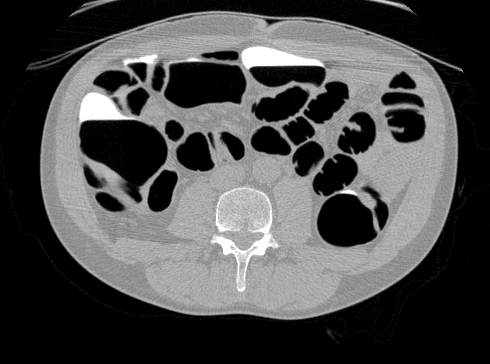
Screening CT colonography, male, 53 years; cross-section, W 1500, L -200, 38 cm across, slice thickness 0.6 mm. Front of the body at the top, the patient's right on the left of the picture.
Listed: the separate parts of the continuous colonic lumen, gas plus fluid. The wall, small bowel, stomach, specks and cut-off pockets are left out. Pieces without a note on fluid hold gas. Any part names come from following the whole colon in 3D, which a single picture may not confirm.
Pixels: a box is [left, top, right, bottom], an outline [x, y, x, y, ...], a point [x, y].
Patient prone: fluid settles along the front wall.
Height: about 2 cm above the iliac crests. The open lumen of the colon shows in 8 places.
1. Colonic loop, on the patient's right: outline [89, 93, 107, 97, 121, 115, 152, 127, 163, 138, 165, 159, 135, 187, 139, 201, 129, 193, 127, 180, 83, 151, 80, 112, 82, 100]; 4.3 cm wide; about 20% fluid, contrast-tagged, about 930 HU, up to 24 mm deep, fluid at [80, 93, 132, 123].
2. Colonic loop, on the patient's right: [85, 167, 99, 186]; 0.6 cm wide.
3. Colonic loop, on the patient's right: outline [99, 193, 108, 194, 115, 199, 122, 206, 122, 208, 119, 210, 110, 210, 104, 207, 96, 198, 97, 194]; 1.0 cm wide.
4. Colonic loop, on the patient's right: outline [144, 56, 148, 57, 148, 63, 145, 64, 145, 76, 142, 80, 130, 66, 132, 64, 128, 61, 130, 59, 136, 59]; 1.1 cm wide; about 45% fluid, tagged (630 HU), up to 8 mm deep, fluid at [128, 56, 148, 65].
5. Colonic loop, on the patient's right: [165, 63, 245, 107]; 3.4 cm wide.
6. Colonic loop, on the patient's left: [247, 47, 324, 85]; 2.8 cm wide; 50% of it is fluid, tagged (850 HU), up to 17 mm deep, fluid at [247, 47, 322, 68].
7. Colonic loop, on the patient's left: [318, 194, 376, 245]; 3.9 cm wide; gas, with bright residue at its wall.
8. Colonic loop, on the patient's left: [375, 198, 387, 228]; 0.9 cm wide.